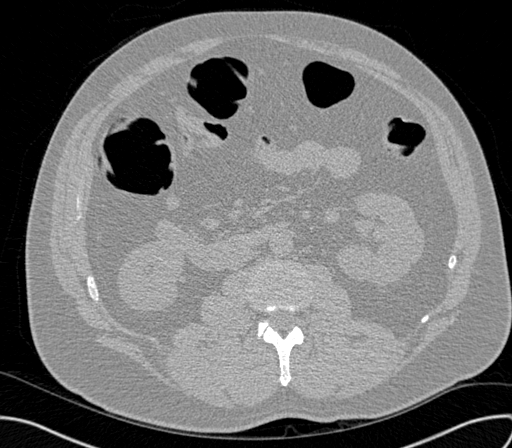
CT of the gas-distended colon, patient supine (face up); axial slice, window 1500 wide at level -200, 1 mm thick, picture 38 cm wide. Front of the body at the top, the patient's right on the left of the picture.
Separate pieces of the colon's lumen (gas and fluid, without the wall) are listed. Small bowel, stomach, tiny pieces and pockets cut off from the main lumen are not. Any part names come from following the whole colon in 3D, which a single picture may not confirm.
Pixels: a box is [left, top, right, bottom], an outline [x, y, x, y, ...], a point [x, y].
Level: about 7 cm above the top of the iliac crests. 4 separate pieces of colon lumen.
| Part | Side | Place | Width | Content |
| --- | --- | --- | --- | --- |
| ascending colon near the hepatic flexure | on the patient's right | [104, 118, 172, 194] | 4.0 cm | no fluid |
| transverse colon | on the patient's right | [188, 57, 246, 118] | 3.1 cm | gas only |
| transverse colon | on the patient's left | [303, 62, 353, 107] | 3.0 cm | gas-filled, no fluid |
| descending colon | on the patient's left | outline [395, 118, 399, 118, 404, 123, 417, 124, 424, 131, 423, 138, 416, 145, 414, 145, 413, 149, 406, 155, 404, 154, 404, 151, 408, 147, 407, 145, 393, 142, 388, 139, 389, 134, 395, 125, 393, 122, 390, 122] | 1.7 cm | filled with gas |